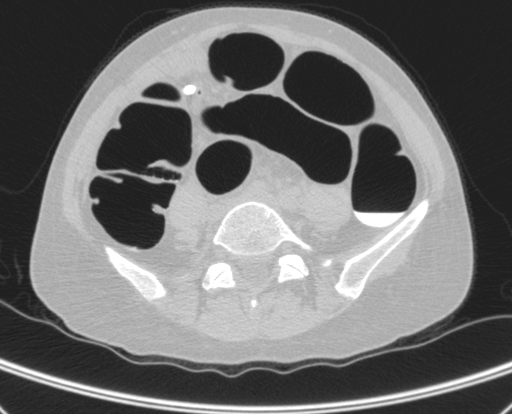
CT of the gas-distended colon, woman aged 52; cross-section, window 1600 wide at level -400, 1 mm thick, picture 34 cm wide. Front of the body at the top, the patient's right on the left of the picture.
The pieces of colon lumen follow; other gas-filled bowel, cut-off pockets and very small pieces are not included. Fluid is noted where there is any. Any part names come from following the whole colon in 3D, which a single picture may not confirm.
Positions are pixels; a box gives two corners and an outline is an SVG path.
The fluid lies against the posterior wall of the bowel, so the patient is supine (face up).
The slice lies about 1 cm below the iliac crests. 8 separate pieces of colon lumen.
1. Cecum-ascending junction, on the patient's right: x1=90 y1=174 x2=174 y2=247; 3.4 cm wide.
2. Cecum-ascending junction, on the patient's right: x1=97 y1=103 x2=190 y2=178; 3.7 cm wide.
3. Cecum-ascending junction, on the patient's right: x1=144 y1=84 x2=178 y2=99; 0.9 cm wide.
4. Sigmoid colon, near the midline: x1=196 y1=141 x2=250 y2=193; 3.1 cm wide.
5. Sigmoid colon, near the midline: outline M247 95L279 98L306 117L346 135L350 160L344 178L331 183L317 181L284 153L242 134L214 131L205 123L203 114L207 110L222 109Z; 3.4 cm wide.
6. Transverse colon, near the midline: x1=209 y1=33 x2=283 y2=89; 3.5 cm wide.
7. Transverse colon, on the patient's left: x1=284 y1=52 x2=372 y2=124; 3.9 cm wide.
8. Junction of the sigmoid and descending colon, on the patient's left: x1=352 y1=125 x2=415 y2=226; 4.1 cm wide; about 10% fluid, contrast-tagged, about 770 HU, up to 11 mm deep, fluid at x1=355 y1=210 x2=404 y2=226.